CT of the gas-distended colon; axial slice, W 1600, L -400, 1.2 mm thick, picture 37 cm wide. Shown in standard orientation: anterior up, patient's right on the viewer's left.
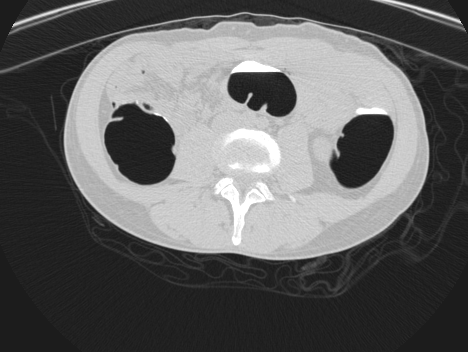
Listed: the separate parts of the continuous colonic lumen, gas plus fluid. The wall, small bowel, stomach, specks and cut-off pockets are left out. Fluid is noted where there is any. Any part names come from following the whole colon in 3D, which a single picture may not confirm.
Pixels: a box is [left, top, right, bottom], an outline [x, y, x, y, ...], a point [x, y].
Position: prone (face down), as the fluid layers on the anterior side.
The slice lies about 2 cm above the iliac crests. The open lumen of the colon shows in 3 places.
Ascending colon, on the patient's right, at [105, 104, 174, 183]: 4.7 cm wide. Sigmoid colon, near the midline, at [228, 61, 295, 115]: 2.8 cm wide, 15% of it is fluid, contrast-tagged, about 1430 HU, up to 11 mm deep, fluid at [232, 61, 279, 74]. Descending colon, on the patient's left, at [331, 108, 392, 187]: 3.7 cm wide, about 5% fluid, contrast-tagged, about 1000 HU, up to 7 mm deep, fluid at [355, 108, 388, 116].
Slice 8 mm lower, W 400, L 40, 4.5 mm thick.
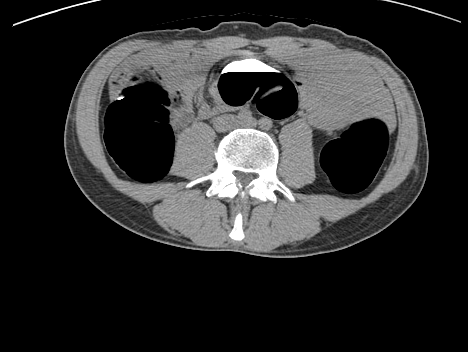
4 separate pieces of colon lumen.
Ascending colon, on the patient's right, at [105, 86, 173, 180]: 4.3 cm wide. Sigmoid colon, near the midline, at outline [248, 59, 257, 60, 277, 70, 277, 73, 284, 79, 275, 81, 258, 93, 262, 87, 259, 83, 242, 103, 231, 104, 223, 98, 219, 89, 222, 71, 231, 63]: 2.7 cm wide, fluid fills about 30%, tagged bright, near 1320 HU, up to 13 mm deep, fluid at [222, 59, 277, 74]. Sigmoid colon, on the patient's left, at outline [288, 82, 292, 85, 296, 94, 295, 109, 290, 114, 279, 118, 272, 117, 262, 112, 258, 108, 258, 105, 284, 89, 288, 85]: 1.9 cm wide. Descending colon, on the patient's left, at [321, 121, 386, 191]: 3.7 cm wide.
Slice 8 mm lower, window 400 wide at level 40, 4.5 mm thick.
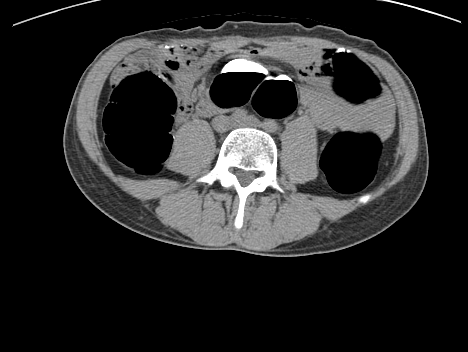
The open lumen of the colon shows in 6 places.
Ascending colon, on the patient's right, at [104, 73, 175, 165]: 4.1 cm wide. Sigmoid colon, near the midline, at outline [236, 59, 254, 63, 263, 68, 266, 73, 251, 88, 245, 102, 236, 104, 234, 95, 227, 93, 224, 96, 228, 104, 221, 105, 213, 98, 211, 89, 225, 65]: 2.7 cm wide, about 30% fluid, tagged (1400 HU), up to 13 mm deep, fluid at [221, 59, 266, 74]. Sigmoid colon, on the patient's left, at [253, 76, 295, 117]: 2.8 cm wide, 5% of it is fluid, contrast-tagged, about 1120 HU, up to 5 mm deep, fluid at [272, 76, 291, 81]. Descending colon, on the patient's left, at [320, 153, 370, 192]: 2.7 cm wide. Junction of the sigmoid and descending colon, on the patient's left, at [328, 134, 354, 147]: 1.0 cm wide. Sigmoid colon, on the patient's left, at outline [339, 50, 346, 50, 354, 60, 366, 68, 369, 73, 369, 79, 375, 85, 374, 91, 371, 93, 353, 95, 343, 89, 344, 87, 335, 62]: 2.2 cm wide.